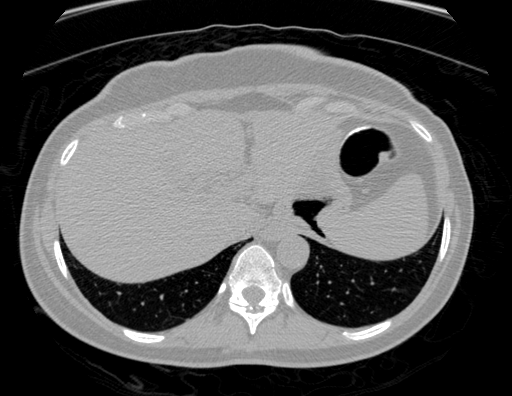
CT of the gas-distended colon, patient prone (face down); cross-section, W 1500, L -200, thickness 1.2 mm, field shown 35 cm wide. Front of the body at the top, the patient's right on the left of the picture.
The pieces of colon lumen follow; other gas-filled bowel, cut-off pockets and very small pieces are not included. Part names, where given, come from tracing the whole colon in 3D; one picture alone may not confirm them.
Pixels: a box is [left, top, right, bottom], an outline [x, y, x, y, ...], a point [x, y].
Level: about 18 cm above the top of the iliac crests. Colon lumen: one piece.
1. Left colic (splenic) flexure, on the patient's left: [340, 126, 389, 175]; 2.5 cm wide; about 5% fluid, contrast-tagged, about 530 HU, fluid at [349, 126, 370, 136].
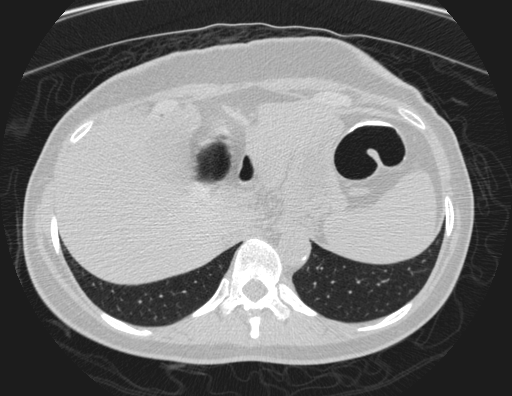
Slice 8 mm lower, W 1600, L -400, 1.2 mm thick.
The open lumen of the colon shows in 2 places.
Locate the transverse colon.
On the patient's right, outline [217, 146, 223, 146, 226, 156, 225, 157, 228, 157, 227, 169, 221, 175, 223, 176, 218, 176, 218, 178, 215, 178, 214, 176, 211, 177, 213, 176, 211, 175, 211, 172, 209, 172, 208, 175, 203, 175, 201, 172, 202, 170, 200, 169, 202, 166, 200, 165, 201, 163, 204, 162, 203, 157, 208, 157, 208, 154, 210, 152, 213, 154, 215, 152, 212, 149, 215, 149], 1.4 cm wide, gas-filled, no fluid.
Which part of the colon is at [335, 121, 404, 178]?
Left colic (splenic) flexure, 2.2 cm wide, 5% of it is fluid, contrast-tagged, about 800 HU, fluid at [349, 121, 389, 133].
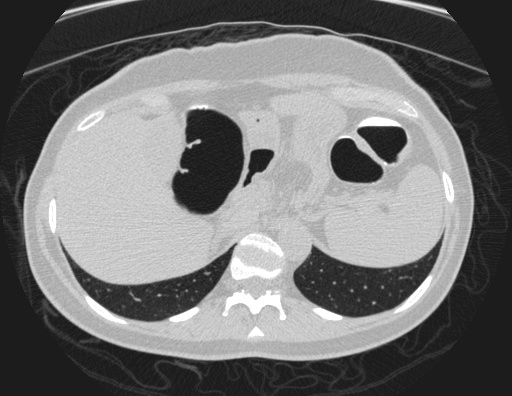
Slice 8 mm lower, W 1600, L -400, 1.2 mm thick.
Colon lumen: 3 pieces.
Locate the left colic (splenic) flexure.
On the patient's left, [331, 139, 381, 181], 2.2 cm wide, filled with gas; on the patient's left, outline [369, 118, 392, 120, 398, 123, 403, 130, 406, 140, 396, 153, 394, 160, 388, 162, 378, 155, 358, 132, 359, 124], 2.4 cm wide, 20% of it is fluid, contrast-tagged, about 1340 HU, up to 8 mm deep, fluid at [359, 118, 400, 128].
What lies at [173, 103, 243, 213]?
Transverse colon near the right colic (hepatic) flexure, 3.6 cm wide, a little fluid, contrast-tagged, about 230 HU, up to 6 mm deep, fluid at [190, 103, 212, 111].